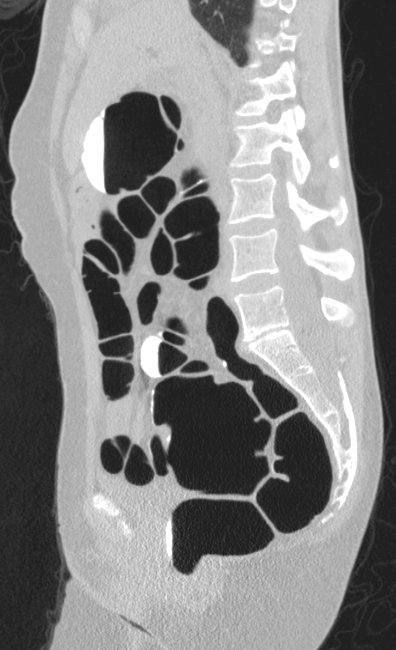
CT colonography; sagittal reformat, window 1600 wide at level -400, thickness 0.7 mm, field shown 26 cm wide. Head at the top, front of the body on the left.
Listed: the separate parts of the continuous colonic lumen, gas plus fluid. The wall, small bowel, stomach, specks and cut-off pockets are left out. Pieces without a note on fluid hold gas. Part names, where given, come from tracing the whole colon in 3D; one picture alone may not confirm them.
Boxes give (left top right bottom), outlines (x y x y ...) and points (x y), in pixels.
Patient prone (lying on the front): fluid settles along the front wall.
The plane lies in the midline. Colon lumen: 14 pieces.
1. Colon: (81 92 175 193); 5.2 cm wide; fluid fills about 20%, tagged (860 HU), up to 17 mm deep, fluid at (81 110 106 191).
2. Colon: (141 336 186 375); 2.2 cm wide; 55% of it is fluid, contrast-tagged, about 920 HU, up to 15 mm deep, fluid at (141 336 162 375).
3. Colon: (151 376 270 493); 5.7 cm wide; under 5% fluid, up to 3 mm deep, fluid at (151 391 155 408).
4. Colon: (158 332 182 344); 0.5 cm wide; almost all gas.
5. Colon: (161 96 179 127); 0.8 cm wide.
6. Colon: (165 198 218 278); 2.5 cm wide.
7. Rectum: (166 499 272 572); 3.7 cm wide; fluid fills about 5%, tagged (560 HU), up to 6 mm deep, fluid at (166 510 174 563).
8. Colon: (168 318 183 332); 0.7 cm wide.
9. Colon: (182 362 206 371); 0.6 cm wide.
10. Colon: (183 171 198 186); 0.7 cm wide.
11. Colon: (185 184 206 195); 0.5 cm wide.
12. Colon: (190 277 206 289); 0.6 cm wide.
13. Colon: outline (213 298 221 299 235 318 237 332 233 347 236 355 286 389 294 397 296 406 271 417 253 390 253 379 246 380 235 375 228 368 226 360 218 355 215 342 207 329 208 304); 1.9 cm wide.
14. Colon: outline (298 413 303 413 320 433 331 479 324 507 306 525 282 532 258 503 257 494 270 479 290 481 287 473 277 472 274 466 284 457 275 451 276 433 279 425); 3.2 cm wide.